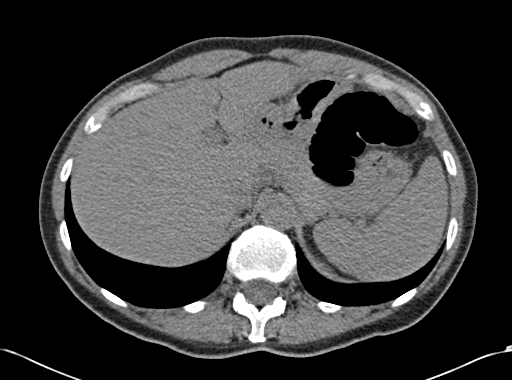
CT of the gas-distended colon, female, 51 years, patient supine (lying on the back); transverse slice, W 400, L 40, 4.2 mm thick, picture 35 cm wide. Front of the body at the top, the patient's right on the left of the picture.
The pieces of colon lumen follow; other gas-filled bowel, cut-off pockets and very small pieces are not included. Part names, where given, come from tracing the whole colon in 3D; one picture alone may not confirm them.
In pixels: boxes by their left, top, right and bottom edges, outlines as x,y pairs in turn, points as (x, y).
Height: about 14 cm above the iliac crests. One piece of colon lumen.
1. Descending colon running into the splenic flexure, on the patient's left: outline (359,93,383,99,412,124,414,131,407,141,389,143,383,139,370,141,355,129,354,136,363,145,358,153,346,155,351,159,351,166,344,171,350,177,338,183,318,172,311,148,325,112,346,95); 2.7 cm wide; gas only.